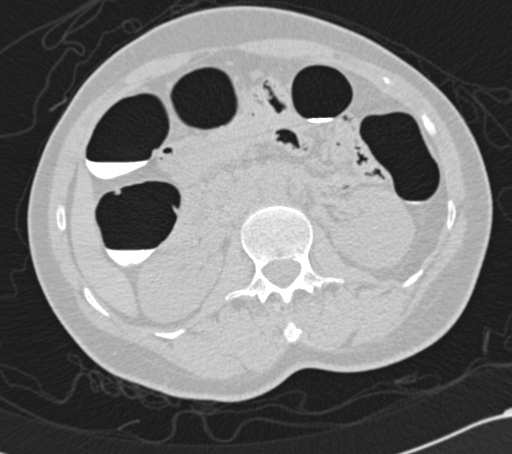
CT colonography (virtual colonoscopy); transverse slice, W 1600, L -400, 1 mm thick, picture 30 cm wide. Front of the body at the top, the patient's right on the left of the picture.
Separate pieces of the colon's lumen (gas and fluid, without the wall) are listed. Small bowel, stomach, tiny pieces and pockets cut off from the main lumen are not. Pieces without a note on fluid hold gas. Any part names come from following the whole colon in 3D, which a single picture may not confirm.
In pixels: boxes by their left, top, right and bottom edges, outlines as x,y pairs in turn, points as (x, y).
The fluid lies against the posterior wall of the bowel, so the patient is supine (face up).
The slice lies about 8 cm above the top of the iliac crests. 5 separate pieces of colon lumen.
1. Loop of colon, on the patient's right: (l=87, t=94, r=168, b=178); 3.5 cm wide; fluid fills about 15%, contrast-tagged, about 980 HU, up to 12 mm deep, fluid at (l=87, t=159, r=146, b=178).
2. Loop of colon, on the patient's right: (l=96, t=182, r=179, b=265); 3.7 cm wide; fluid fills about 10%, tagged (880 HU), up to 11 mm deep, fluid at (l=107, t=247, r=154, b=265).
3. Loop of colon, on the patient's right: (l=172, t=68, r=235, b=128); 3.4 cm wide.
4. Loop of colon, near the midline: (l=292, t=66, r=351, b=117); 3.0 cm wide; gas-filled; some tagged residue lies along the wall.
5. Loop of colon, on the patient's left: outline (392,113,407,114,413,119,438,170,436,188,418,204,408,203,398,194,391,173,376,158,360,132,365,118); 3.0 cm wide; a little fluid, up to 3 mm deep, fluid at (l=407, t=200, r=422, b=204).